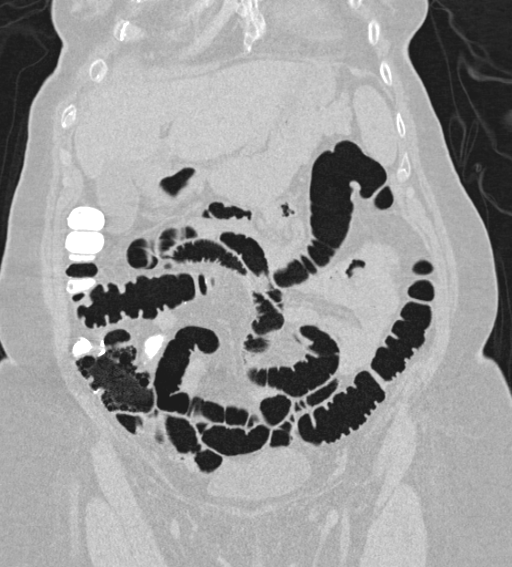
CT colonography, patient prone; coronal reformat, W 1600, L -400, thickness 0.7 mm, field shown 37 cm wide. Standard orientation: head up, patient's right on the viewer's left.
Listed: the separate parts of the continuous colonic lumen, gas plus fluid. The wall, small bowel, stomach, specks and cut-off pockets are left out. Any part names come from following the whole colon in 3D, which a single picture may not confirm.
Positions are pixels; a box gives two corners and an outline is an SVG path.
12 separate pieces of colon lumen.
Transverse colon running into the right colic (hepatic) flexure, on the patient's right, at x1=66 y1=208 x2=102 y2=260: 2.3 cm wide, filled with fluid, tagged bright, near 760 HU. Transverse colon near the right colic (hepatic) flexure, on the patient's right, at outline M74 264H92L96 268V271L93 275L81 276L87 279L89 282V289L85 294L76 300L73 298L76 295L70 288L71 281L76 277L68 275L66 271L71 265Z: 1.3 cm wide, 45% of it is fluid, tagged (690 HU), fluid at x1=70 y1=277 x2=89 y2=294. Cecum, on the patient's right, at x1=73 y1=338 x2=90 y2=353: 1.0 cm wide, fluid-filled, almost no gas, contrast-tagged, about 2580 HU. Cecum, on the patient's right, at outline M116 330L125 331L129 336L126 341L130 342H114V348L123 349L130 355L134 349V358L129 362L135 367L134 373L148 375L144 389L151 391L152 404L147 411L109 410L102 399L105 391L93 389L95 378L91 374L84 376L77 364L80 359L90 357V353L110 348L111 343L101 345L100 341L109 332Z: 2.9 cm wide, a trace of fluid. Transverse colon, on the patient's right, at outline M166 275L176 278L188 275L192 279L193 296L182 299L173 307L165 302L162 309L155 308L154 317H143L141 308L137 310L136 317H131L121 309L120 318L111 322L109 315L105 314L104 325L98 326L95 321L91 327L87 326L86 317L78 314L80 306L88 308L93 304L91 293L99 285L104 293L109 290L110 284L113 285L122 295L126 285L129 282L135 285L139 277L150 280Z: 2.2 cm wide, gas-filled, no fluid. Transverse colon, on the patient's left, at outline M302 257L306 258L310 262L315 271H310L307 269V275L305 278L297 282L293 281L286 286L279 285L275 279V275L280 274L281 272L283 274L288 268V266L295 260L298 261L304 268L305 265Z: 1.3 cm wide, filled with gas. Sigmoid colon, on the patient's left, at outline M364 371L378 384L383 392V399L374 400L375 407L369 409V414L363 413L365 420L356 429L349 425L347 434L341 432L338 438L328 442L324 439L320 442L305 440L299 431L301 417L307 414L314 430L317 425L315 410L323 408L328 411V403L334 402L335 395L341 392L346 394L349 386L356 389L355 379Z: 2.3 cm wide, no fluid. Left colic (splenic) flexure running into the transverse colon, on the patient's left, at outline M342 142L356 145L378 163L385 180L367 197L361 194L362 187L356 180L348 182L352 206L346 232L338 246L331 248L333 251L326 263L319 265L308 249L314 246L313 240H318L311 225L313 166L319 156L333 153Z: 2.9 cm wide, gas-filled, no fluid. Sigmoid colon, on the patient's left, at outline M410 302L428 307L430 312L428 325L423 329V340L420 345L410 349L412 353L409 358H403L404 368L401 371L397 370L394 373L395 376H391L390 379H385L372 368L371 364L379 348L389 347L386 342L388 337L399 339L392 329L397 321L405 320L401 312Z: 1.9 cm wide, gas only. Descending colon running into the left colic (splenic) flexure, on the patient's left, at x1=375 y1=187 x2=392 y2=208: 1.1 cm wide, filled with gas. Sigmoid colon, on the patient's left, at x1=408 y1=281 x2=433 y2=300: 1.3 cm wide, gas only. Sigmoid colon, on the patient's left, at x1=414 y1=261 x2=431 y2=273: 0.9 cm wide, gas-filled, no fluid.